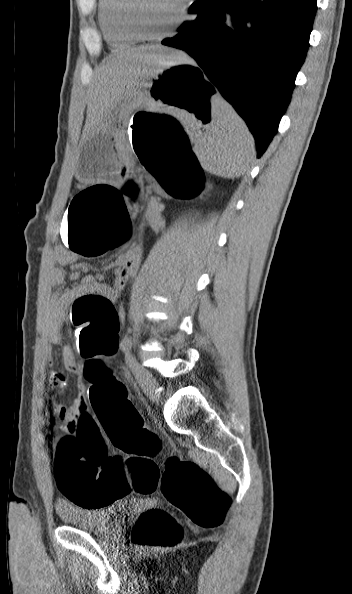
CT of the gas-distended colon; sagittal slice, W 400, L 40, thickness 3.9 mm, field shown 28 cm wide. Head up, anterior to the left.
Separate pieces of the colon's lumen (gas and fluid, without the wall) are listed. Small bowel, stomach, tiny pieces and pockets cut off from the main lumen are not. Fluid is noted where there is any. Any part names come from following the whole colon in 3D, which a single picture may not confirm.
Pixels: a box is [left, top, right, bottom], an outline [x, y, x, y, ...], a point [x, y].
Position: prone, as the fluid layers on the front side.
The plane lies 3 cm left of the midline. 9 separate pieces of colon lumen.
1. Sigmoid colon: outline [66, 438, 70, 438, 74, 444, 79, 456, 77, 461, 96, 470, 93, 477, 95, 481, 99, 479, 104, 465, 110, 459, 115, 464, 117, 462, 128, 487, 127, 492, 96, 507, 82, 506, 63, 493, 57, 481, 55, 467, 59, 444]; 2.8 cm wide.
2. Transverse colon: [61, 185, 129, 255]; 4.4 cm wide; fluid fills about 5%, tagged bright, near 1080 HU, up to 7 mm deep, fluid at [61, 210, 69, 247].
3. Sigmoid colon: [70, 296, 118, 355]; 2.5 cm wide; under 5% fluid, tagged (550 HU), up to 3 mm deep, fluid at [76, 337, 79, 349].
4. Cecum: [79, 417, 105, 462]; 1.6 cm wide.
5. Sigmoid colon: outline [91, 360, 96, 360, 98, 366, 124, 388, 125, 399, 142, 421, 139, 429, 145, 429, 158, 441, 153, 454, 127, 452, 111, 439, 90, 398, 90, 388, 96, 383, 86, 375]; 2.8 cm wide.
6. Sigmoid colon: [129, 458, 158, 493]; 1.9 cm wide.
7. Transverse colon: [133, 113, 201, 197]; 3.9 cm wide; gas, with bright residue at its wall.
8. Rectum: [133, 511, 180, 544]; 2.5 cm wide.
9. Sigmoid colon near the rectum: outline [177, 463, 192, 464, 228, 499, 229, 503, 218, 523, 203, 525, 196, 522, 164, 494, 163, 475, 170, 466]; 3.3 cm wide.